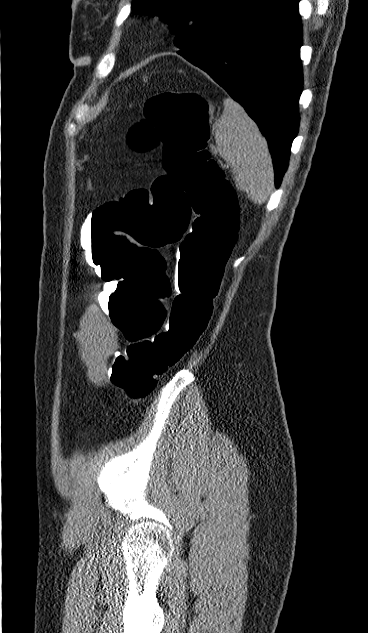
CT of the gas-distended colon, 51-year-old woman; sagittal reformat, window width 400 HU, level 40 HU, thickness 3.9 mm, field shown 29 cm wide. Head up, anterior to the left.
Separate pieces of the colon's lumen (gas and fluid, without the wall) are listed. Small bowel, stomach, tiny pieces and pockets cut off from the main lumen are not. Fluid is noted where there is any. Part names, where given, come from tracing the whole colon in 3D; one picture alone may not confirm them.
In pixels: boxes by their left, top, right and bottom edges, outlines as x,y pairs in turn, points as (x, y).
Position: prone (face down), as the fluid layers on the anterior side.
The plane lies 10 cm left of the midline. 3 separate pieces of colon lumen.
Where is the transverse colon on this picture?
Outline (162,176,178,188,189,208,180,237,152,246,123,228,109,230,112,236,136,249,155,251,163,261,162,272,168,282,166,294,152,297,164,310,158,327,148,335,128,339,99,301,108,282,126,280,122,276,106,280,97,274,96,266,100,264,92,265,86,258,81,243,82,227,89,214,105,205,118,204,134,191,145,191,146,203,152,206,152,186), 3.6 cm wide, about 10% fluid, tagged bright, near 1100 HU, up to 11 mm deep, fluid at (l=81, t=214, r=94, b=265), (l=96, t=265, r=101, b=275) and (l=99, t=282, r=119, b=313); splenic flexure running into the transverse colon, (l=131, t=123, r=155, b=148), 1.6 cm wide.
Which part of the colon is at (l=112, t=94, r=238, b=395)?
Descending colon running into the splenic flexure, 3.6 cm wide, a little fluid, tagged (560 HU), up to 6 mm deep, fluid at (l=177, t=250, r=180, b=259) and (l=175, t=284, r=182, b=292).